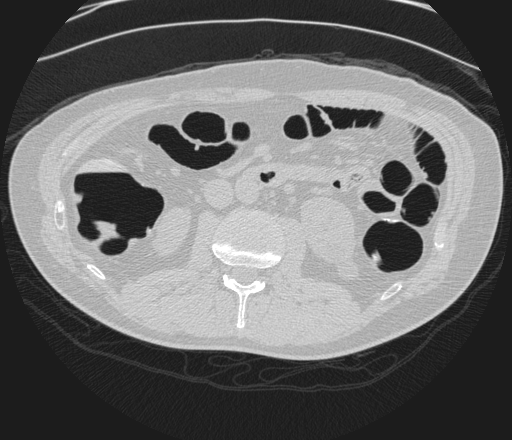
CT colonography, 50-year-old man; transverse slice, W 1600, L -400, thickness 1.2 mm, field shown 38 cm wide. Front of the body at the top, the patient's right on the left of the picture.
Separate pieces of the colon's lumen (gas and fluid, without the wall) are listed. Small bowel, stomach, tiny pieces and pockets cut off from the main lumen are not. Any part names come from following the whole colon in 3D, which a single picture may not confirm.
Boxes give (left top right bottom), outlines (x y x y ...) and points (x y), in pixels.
Patient prone (face down): fluid settles along the front wall.
The slice lies about 8 cm above the iliac crests. The open lumen of the colon shows in 2 places.
1. Cecum, on the patient's right: outline (98 158 109 158 122 165 140 186 155 190 163 203 152 225 145 227 144 236 128 238 125 248 112 254 101 248 112 239 125 238 117 231 116 223 94 219 91 223 98 231 96 238 84 236 78 228 81 221 78 205 84 193 75 190 75 172 81 164); 4.0 cm wide; fluid fills about 10%, near 110 HU, up to 13 mm deep, fluid at (75 158 126 175).
2. Descending colon, on the patient's left: (363 221 421 271); 3.1 cm wide; gas only.